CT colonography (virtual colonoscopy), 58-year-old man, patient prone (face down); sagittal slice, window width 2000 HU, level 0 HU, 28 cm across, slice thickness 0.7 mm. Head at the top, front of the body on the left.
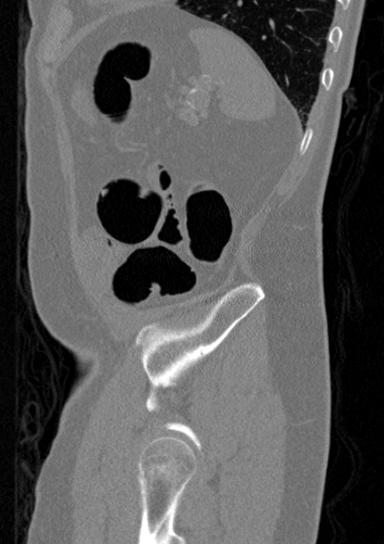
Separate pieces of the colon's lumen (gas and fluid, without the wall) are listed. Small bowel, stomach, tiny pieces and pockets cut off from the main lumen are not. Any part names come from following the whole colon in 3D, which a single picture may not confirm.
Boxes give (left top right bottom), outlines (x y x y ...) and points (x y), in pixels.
The plane lies 10 cm left of the midline. The open lumen of the colon shows in 4 places.
1. Splenic flexure running into the transverse colon: outline (126 43 135 43 148 51 148 70 140 78 133 79 126 75 122 77 129 86 129 102 124 113 110 116 111 113 101 111 96 103 94 85 105 55); 2.6 cm wide; gas-filled, no fluid.
2. Transverse colon: (97 180 161 242); 3.4 cm wide; no fluid.
3. Descending colon: (113 246 195 302); 2.7 cm wide; gas-filled, no fluid.
4. Descending colon: (187 191 231 261); 3.2 cm wide; gas-filled, no fluid.